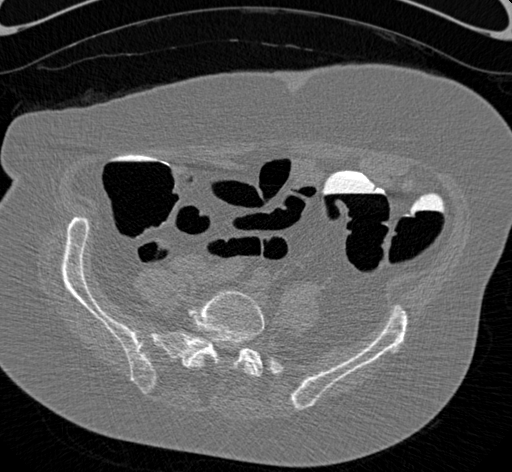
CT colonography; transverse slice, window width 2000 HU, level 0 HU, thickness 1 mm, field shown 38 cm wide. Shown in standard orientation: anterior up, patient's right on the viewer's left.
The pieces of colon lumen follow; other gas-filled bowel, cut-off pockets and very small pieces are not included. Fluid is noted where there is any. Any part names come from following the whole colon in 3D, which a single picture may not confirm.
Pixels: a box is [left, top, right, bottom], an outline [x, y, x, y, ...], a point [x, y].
Position: prone (lying on the front), as the fluid layers on the front side.
Level: about 3 cm below the iliac crests. Colon lumen: 3 pieces.
Loop of colon, on the patient's right, at [103, 155, 178, 236]: 4.7 cm wide, fluid fills about 5%, tagged (830 HU), up to 6 mm deep, fluid at [111, 155, 161, 162]. Loop of colon, on the patient's left, at outline [344, 170, 364, 174, 384, 191, 387, 201, 388, 217, 380, 221, 387, 228, 379, 245, 382, 255, 371, 269, 359, 269, 349, 260, 346, 242, 352, 230, 347, 228, 347, 224, 353, 218, 347, 204, 335, 198, 333, 205, 338, 215, 333, 218, 329, 215, 324, 193, 326, 180, 331, 174]: 2.8 cm wide, about 30% fluid, tagged bright, near 940 HU, up to 20 mm deep, fluid at [324, 170, 384, 196]. Loop of colon, on the patient's left, at outline [426, 194, 436, 194, 441, 198, 443, 210, 440, 212, 442, 223, 439, 231, 433, 240, 415, 255, 391, 262, 389, 253, 392, 239, 398, 233, 395, 230, 398, 222, 410, 212, 414, 202]: 2.8 cm wide, fluid fills about 25%, tagged bright, near 880 HU, up to 18 mm deep, fluid at [405, 194, 443, 217].
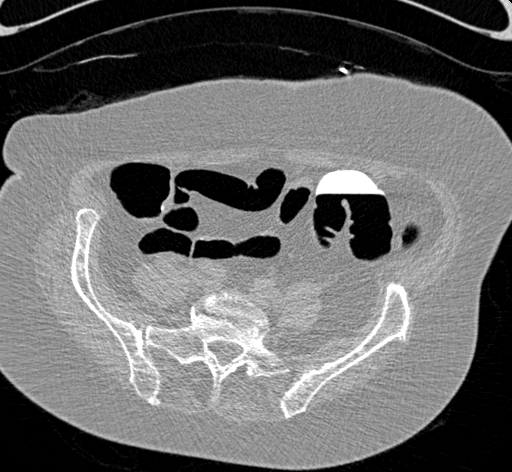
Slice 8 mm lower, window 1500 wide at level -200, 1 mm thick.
The open lumen of the colon shows in 3 places.
Loop of colon, on the patient's right, at [111, 163, 169, 217]: 3.5 cm wide. Loop of colon, on the patient's left, at [314, 170, 391, 259]: 2.7 cm wide, 30% of it is fluid, tagged (990 HU), up to 19 mm deep, fluid at [316, 170, 383, 195]. Loop of colon, on the patient's left, at [403, 228, 416, 243]: 0.6 cm wide.
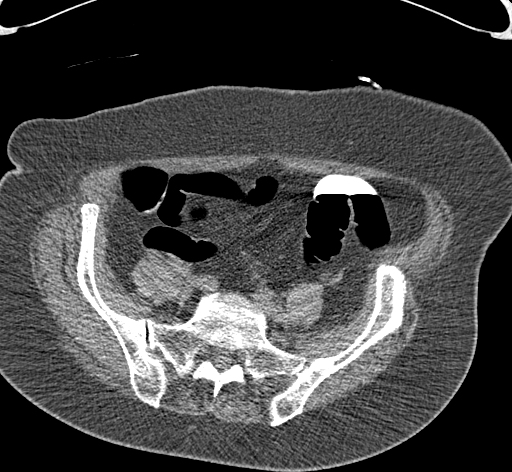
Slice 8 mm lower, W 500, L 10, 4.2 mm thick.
2 separate pieces of colon lumen.
Loop of colon, on the patient's right, at [125, 168, 166, 208]: 2.6 cm wide, gas, with bright residue at its wall. Loop of colon, on the patient's left, at outline [329, 175, 356, 178, 372, 188, 381, 205, 387, 235, 375, 244, 369, 244, 361, 236, 354, 200, 347, 194, 344, 200, 348, 209, 346, 226, 335, 228, 342, 234, 336, 239, 340, 244, 337, 252, 321, 258, 311, 251, 311, 259, 306, 247, 306, 240, 310, 241, 313, 236, 307, 228, 309, 208, 311, 203, 321, 203, 315, 190, 320, 180]: 2.3 cm wide, fluid fills about 20%, contrast-tagged, about 920 HU, up to 17 mm deep, fluid at [315, 175, 375, 197].